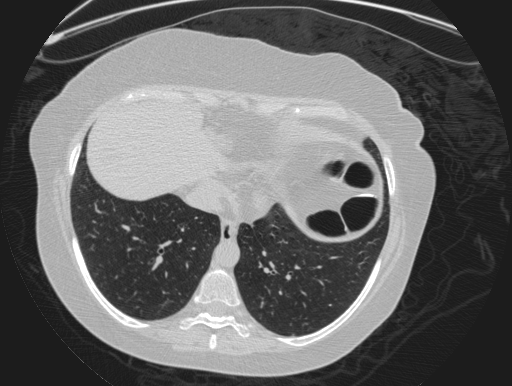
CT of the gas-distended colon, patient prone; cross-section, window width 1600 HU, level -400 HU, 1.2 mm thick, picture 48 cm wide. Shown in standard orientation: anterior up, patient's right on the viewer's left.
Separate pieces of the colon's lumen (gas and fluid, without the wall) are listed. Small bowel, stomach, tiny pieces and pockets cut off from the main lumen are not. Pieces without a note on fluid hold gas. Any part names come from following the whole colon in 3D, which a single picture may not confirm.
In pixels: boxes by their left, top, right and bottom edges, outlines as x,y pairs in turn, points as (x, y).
Height: about 25 cm above the top of the iliac crests. Colon lumen: 4 pieces.
| Part | Side | Place | Width | Content |
| --- | --- | --- | --- | --- |
| colonic loop | on the patient's left | (l=308, t=211, r=344, b=235) | 2.2 cm | gas |
| colonic loop | on the patient's left | (l=330, t=161, r=341, b=174) | 0.9 cm | gas |
| colonic loop | on the patient's left | (l=341, t=197, r=375, b=230) | 2.7 cm | gas, with bright residue at its wall |
| colonic loop | on the patient's left | (l=345, t=163, r=371, b=187) | 2.1 cm | gas |